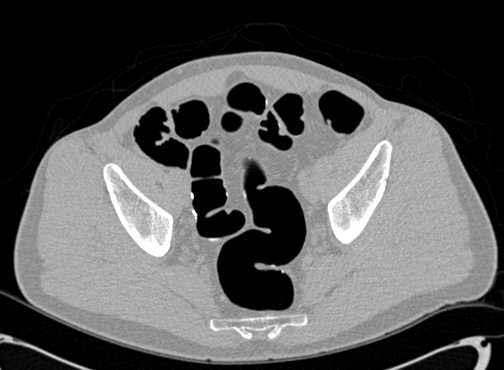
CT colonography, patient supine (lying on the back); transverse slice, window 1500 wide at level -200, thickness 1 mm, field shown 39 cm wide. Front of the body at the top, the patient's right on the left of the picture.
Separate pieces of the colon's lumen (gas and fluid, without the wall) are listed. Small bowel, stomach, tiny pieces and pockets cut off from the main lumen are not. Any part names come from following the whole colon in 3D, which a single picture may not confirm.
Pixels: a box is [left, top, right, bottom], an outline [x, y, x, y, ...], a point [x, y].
The slice lies about 11 cm below the top of the iliac crests. Colon lumen: 8 pieces.
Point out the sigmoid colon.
On the patient's right, [191, 145, 220, 176], 2.1 cm wide, gas-filled, no fluid; on the patient's right, outline [204, 179, 220, 179, 225, 191, 224, 203, 207, 211, 204, 217, 209, 218, 223, 210, 229, 215, 236, 210, 243, 215, 244, 222, 234, 232, 221, 236, 203, 236, 199, 233, 197, 229, 198, 214, 193, 205, 192, 182], 2.3 cm wide, gas-filled; some tagged residue lies along the wall; stretch from the rectum to the sigmoid colon, near the midline, outline [252, 164, 264, 177, 263, 183, 255, 188, 276, 186, 289, 190, 304, 220, 303, 242, 293, 258, 282, 264, 253, 263, 257, 270, 280, 271, 289, 278, 292, 300, 283, 309, 241, 306, 225, 293, 219, 278, 218, 258, 226, 242, 249, 230, 272, 232, 254, 222, 245, 187], 3.3 cm wide, filled with gas; near the midline, [222, 112, 240, 130], 1.4 cm wide, gas-filled, no fluid; near the midline, [227, 83, 264, 113], 2.1 cm wide, filled with gas; near the midline, outline [269, 112, 276, 121, 278, 127, 277, 134, 279, 136, 286, 136, 291, 140, 290, 146, 286, 149, 278, 148, 271, 142, 262, 139, 259, 134, 259, 130, 265, 132, 268, 130, 266, 126, 261, 125, 261, 122, 266, 121, 268, 119], 1.1 cm wide, gas-filled, no fluid; on the patient's left, [274, 94, 303, 134], 1.9 cm wide, no fluid; on the patient's left, [319, 91, 363, 132], 2.4 cm wide, no fluid.